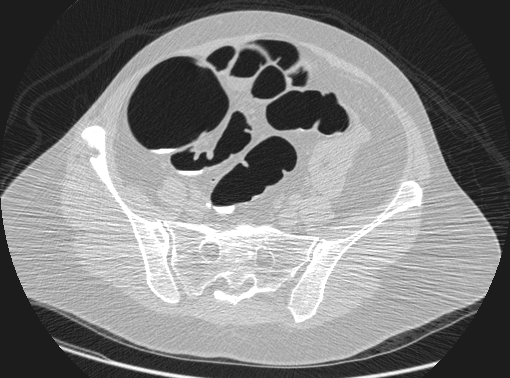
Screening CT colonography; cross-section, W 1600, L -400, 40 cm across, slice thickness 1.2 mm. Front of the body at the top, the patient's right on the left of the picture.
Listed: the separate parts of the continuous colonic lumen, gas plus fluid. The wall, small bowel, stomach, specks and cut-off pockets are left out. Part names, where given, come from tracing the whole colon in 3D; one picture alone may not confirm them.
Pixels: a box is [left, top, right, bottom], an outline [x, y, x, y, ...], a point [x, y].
The fluid lies against the posterior wall of the bowel, so the patient is supine (lying on the back).
Height: about 5 cm below the iliac crests. The open lumen of the colon shows in 3 places.
1. Colon, on the patient's right: [128, 57, 227, 153]; 6.2 cm wide; under 5% fluid, tagged (1080 HU), up to 5 mm deep, fluid at [153, 148, 173, 153].
2. Colon, across the midline: outline [274, 136, 284, 139, 293, 148, 296, 156, 293, 167, 290, 170, 282, 168, 282, 176, 276, 182, 265, 185, 261, 192, 251, 195, 250, 199, 232, 202, 233, 209, 228, 212, 220, 212, 211, 206, 214, 205, 212, 193, 220, 180, 238, 164, 247, 168, 247, 154]; 2.8 cm wide; 5% of it is fluid, tagged (1180 HU), up to 6 mm deep, fluid at [211, 205, 233, 212].
3. Colon, on the patient's left: [266, 91, 347, 133]; 2.8 cm wide; filled with gas.